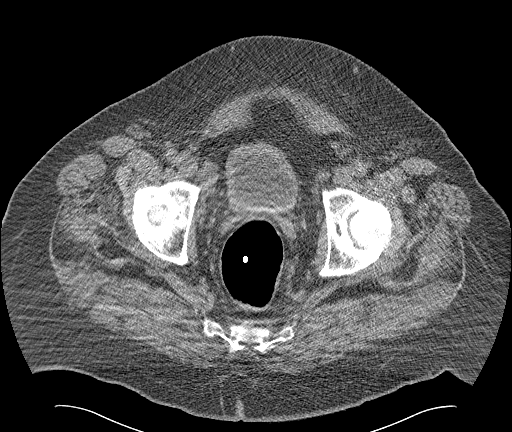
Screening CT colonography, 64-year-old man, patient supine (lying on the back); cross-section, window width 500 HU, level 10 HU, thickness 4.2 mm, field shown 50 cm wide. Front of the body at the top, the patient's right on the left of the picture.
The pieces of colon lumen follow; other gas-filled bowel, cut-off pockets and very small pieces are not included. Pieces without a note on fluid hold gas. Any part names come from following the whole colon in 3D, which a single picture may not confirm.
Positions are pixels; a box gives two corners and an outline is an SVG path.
Level: about 14 cm below the iliac crests. The open lumen of the colon shows in one place.
Colon, near the midline, at x1=222 y1=222 x2=281 y2=304: 5.6 cm wide, gas-filled; some tagged residue lies along the wall.